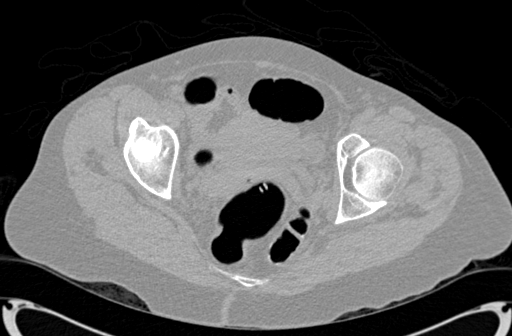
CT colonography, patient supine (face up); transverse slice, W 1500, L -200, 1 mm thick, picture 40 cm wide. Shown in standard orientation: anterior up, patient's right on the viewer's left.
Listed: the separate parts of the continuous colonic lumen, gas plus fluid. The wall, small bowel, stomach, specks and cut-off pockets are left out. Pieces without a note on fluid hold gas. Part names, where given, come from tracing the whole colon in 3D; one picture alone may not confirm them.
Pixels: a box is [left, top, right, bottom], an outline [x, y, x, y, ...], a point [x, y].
Height: about 13 cm below the top of the iliac crests. Colon lumen: 5 pieces.
1. Cecum, on the patient's right: [185, 78, 215, 102]; 1.9 cm wide.
2. Rectum near the sigmoid colon, near the midline: outline [261, 183, 265, 190, 271, 184, 281, 192, 283, 205, 279, 217, 262, 235, 245, 237, 240, 241, 239, 259, 231, 262, 219, 260, 212, 251, 212, 243, 224, 228, 220, 221, 222, 210, 236, 196]; 3.5 cm wide.
3. Transverse colon, on the patient's left: [249, 79, 322, 121]; 3.1 cm wide.
4. Sigmoid colon, on the patient's left: outline [285, 230, 295, 237, 298, 243, 283, 260, 274, 261, 271, 258, 271, 249, 277, 240, 282, 237, 283, 232]; 1.4 cm wide.
5. Sigmoid colon, on the patient's left: [290, 219, 306, 233]; 0.9 cm wide.